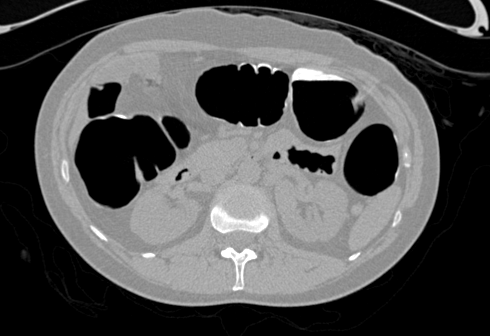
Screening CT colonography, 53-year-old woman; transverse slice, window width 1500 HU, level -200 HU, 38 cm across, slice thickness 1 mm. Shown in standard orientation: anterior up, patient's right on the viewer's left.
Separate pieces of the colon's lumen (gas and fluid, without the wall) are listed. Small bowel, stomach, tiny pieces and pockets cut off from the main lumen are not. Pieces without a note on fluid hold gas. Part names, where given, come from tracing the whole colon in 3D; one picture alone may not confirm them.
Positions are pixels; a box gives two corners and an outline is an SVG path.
The fluid lies against the anterior wall of the bowel, so the patient is prone.
Height: about 12 cm above the top of the iliac crests. Colon lumen: 5 pieces.
1. Hepatic flexure running into the ascending colon, on the patient's right: x1=75 y1=116 x2=175 y2=207; 4.5 cm wide; gas-filled; some tagged residue lies along the wall.
2. Transverse colon running into the hepatic flexure, on the patient's right: outline M164 117L175 118L184 125L188 133V141L186 146L179 147L176 144L163 124L162 121Z; 1.4 cm wide.
3. Transverse colon, across the midline: x1=196 y1=63 x2=288 y2=125; 4.0 cm wide; under 5% fluid, tagged bright, near 480 HU, fluid at x1=262 y1=64 x2=276 y2=70.
4. Transverse colon, on the patient's left: x1=292 y1=68 x2=363 y2=140; 4.4 cm wide; fluid fills about 15%, contrast-tagged, about 620 HU, up to 11 mm deep, fluid at x1=292 y1=68 x2=345 y2=81.
5. Descending colon, on the patient's left: x1=344 y1=124 x2=397 y2=195; 4.0 cm wide.
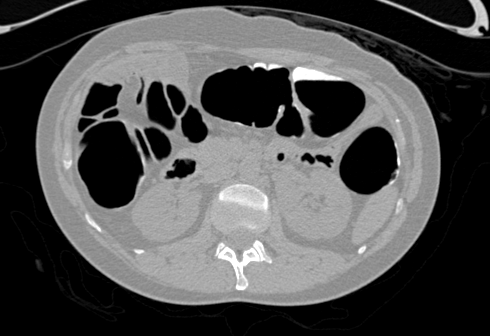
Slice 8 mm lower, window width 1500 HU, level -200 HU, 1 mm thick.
Colon lumen: 6 pieces.
1. Ascending colon near the hepatic flexure, on the patient's right: x1=78 y1=122 x2=142 y2=207; 4.7 cm wide.
2. Hepatic flexure, on the patient's right: x1=136 y1=131 x2=148 y2=155; 0.4 cm wide.
3. Hepatic flexure, on the patient's right: outline M150 128L158 130L167 138L170 148L166 156L158 158L154 153L145 133V129Z; 1.4 cm wide.
4. Transverse colon, near the midline: x1=201 y1=63 x2=302 y2=135; 4.3 cm wide; under 5% fluid, contrast-tagged, about 560 HU, up to 6 mm deep, fluid at x1=251 y1=63 x2=278 y2=70.
5. Transverse colon, on the patient's left: outline M296 67L341 77L357 87L364 97L361 111L341 130L328 136L317 134L311 126L310 117L314 113L300 100L291 78Z; 3.7 cm wide; fluid fills about 15%, tagged bright, near 660 HU, up to 13 mm deep, fluid at x1=291 y1=67 x2=344 y2=82.
6. Descending colon, on the patient's left: x1=340 y1=127 x2=396 y2=193; 3.9 cm wide; gas-filled; some tagged residue lies along the wall.
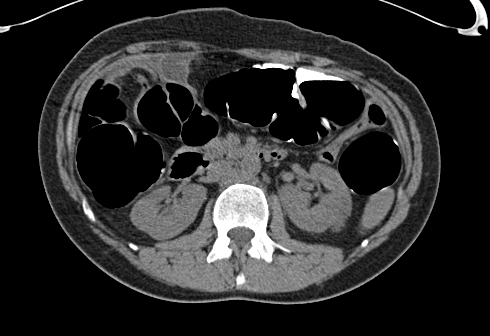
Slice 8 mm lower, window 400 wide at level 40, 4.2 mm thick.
Colon lumen: 3 pieces.
1. Ascending colon near the hepatic flexure, on the patient's right: x1=77 y1=125 x2=161 y2=206; 4.4 cm wide.
2. Transverse colon, on the patient's left: outline M264 64L289 66L293 84L300 69L342 78L362 99V106L352 119L343 123L318 114L315 119L324 132L321 134L315 126L316 139L299 143L293 136L284 139L271 132L279 117L277 110L266 123L256 125L231 116L227 98L224 113L206 100V91L215 81Z; 3.9 cm wide; fluid fills about 10%, tagged bright, near 670 HU, fluid at x1=254 y1=64 x2=290 y2=71 and outline M300 69L317 72L325 76L339 77L342 78L343 81H304L300 84L298 83L296 99L292 97V86L296 81V72L297 71L298 73Z.
3. Descending colon, on the patient's left: x1=340 y1=135 x2=399 y2=192; 4.0 cm wide.